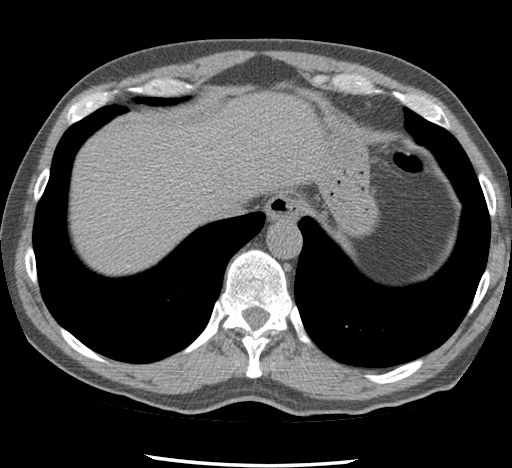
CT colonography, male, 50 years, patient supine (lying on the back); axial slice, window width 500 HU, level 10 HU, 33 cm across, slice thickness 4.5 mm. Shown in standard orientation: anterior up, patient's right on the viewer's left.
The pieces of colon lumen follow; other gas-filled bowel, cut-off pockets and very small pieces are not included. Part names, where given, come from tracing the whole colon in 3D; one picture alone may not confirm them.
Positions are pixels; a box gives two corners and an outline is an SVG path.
The slice lies about 19 cm above the top of the iliac crests. Colon lumen: one piece.
1. Left colic (splenic) flexure, on the patient's left: x1=395 y1=155 x2=418 y2=169; 0.7 cm wide; gas-filled, no fluid.